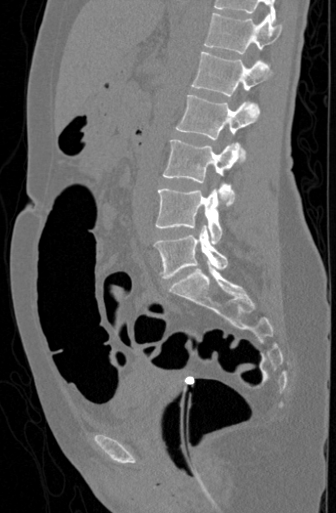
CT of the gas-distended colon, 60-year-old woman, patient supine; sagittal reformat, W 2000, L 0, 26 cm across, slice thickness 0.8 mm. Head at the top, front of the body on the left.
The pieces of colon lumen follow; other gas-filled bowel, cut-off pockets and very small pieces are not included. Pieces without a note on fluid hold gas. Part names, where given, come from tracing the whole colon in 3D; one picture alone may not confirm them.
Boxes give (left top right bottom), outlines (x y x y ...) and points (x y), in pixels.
The plane lies 1 cm left of the midline. Colon lumen: 9 pieces.
1. Transverse colon: outline (72 185 88 189 96 211 94 224 87 229 95 242 93 293 98 325 108 335 102 344 110 347 108 361 117 375 112 396 103 402 90 400 74 382 62 376 53 355 64 350 50 349 38 311 40 239 55 200); 4.6 cm wide.
2. Transverse colon: (117 352 124 365); 0.6 cm wide.
3. Sigmoid colon: (135 315 165 343); 2.0 cm wide.
4. Sigmoid colon: (149 304 162 312); 0.6 cm wide.
5. Sigmoid colon: (152 333 188 369); 2.0 cm wide.
6. Rectum: outline (180 395 177 402 179 408 179 443 177 449 180 451 190 474 183 467 177 466 168 450 169 447 166 443 165 437 163 436 163 418 166 409 168 405); 1.2 cm wide.
7. Rectum: outline (196 379 218 381 235 391 248 405 249 417 203 433 193 444 190 441 189 428 193 404 191 391 187 393 185 415 185 404 188 386 193 388); 3.6 cm wide; gas, with bright residue at its wall.
8. Sigmoid colon: outline (214 330 221 331 223 339 226 339 229 335 232 336 233 338 228 345 232 350 239 345 241 340 246 340 258 351 259 356 263 357 262 366 252 361 243 361 233 371 227 371 220 364 217 350 213 349 209 357 202 357 199 354 198 344 203 341 206 333); 1.6 cm wide; a little fluid, contrast-tagged, about 370 HU, up to 5 mm deep, fluid at (258 357 263 366).
9. Sigmoid colon: (242 367 267 383); 1.2 cm wide; fluid fills about 30%, tagged (530 HU), up to 7 mm deep, fluid at (259 368 267 381).